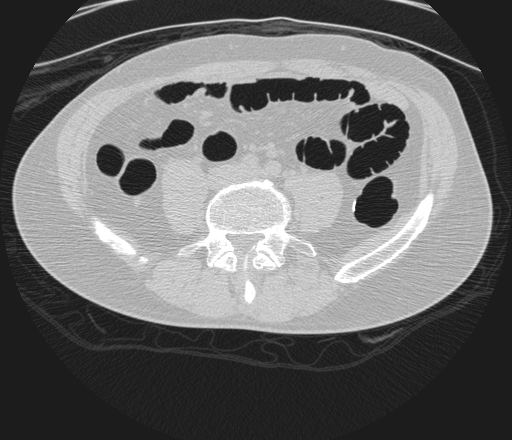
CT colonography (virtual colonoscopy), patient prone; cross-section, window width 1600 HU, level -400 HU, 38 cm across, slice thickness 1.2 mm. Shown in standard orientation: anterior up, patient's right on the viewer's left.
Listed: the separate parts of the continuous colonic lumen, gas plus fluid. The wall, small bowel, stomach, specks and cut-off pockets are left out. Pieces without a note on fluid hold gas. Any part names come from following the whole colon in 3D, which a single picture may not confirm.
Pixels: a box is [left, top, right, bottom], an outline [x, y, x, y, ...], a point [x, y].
Level: about 1 cm below the top of the iliac crests. The open lumen of the colon shows in one place.
1. Sigmoid-descending junction, on the patient's left: [355, 177, 397, 226]; 2.7 cm wide.